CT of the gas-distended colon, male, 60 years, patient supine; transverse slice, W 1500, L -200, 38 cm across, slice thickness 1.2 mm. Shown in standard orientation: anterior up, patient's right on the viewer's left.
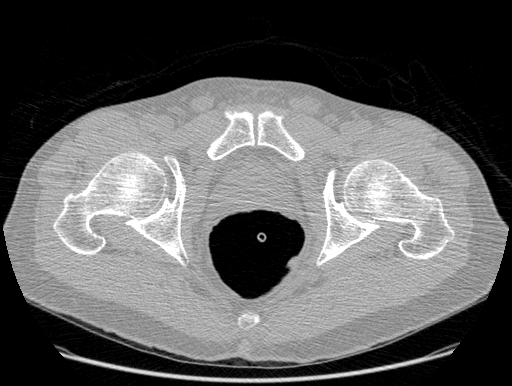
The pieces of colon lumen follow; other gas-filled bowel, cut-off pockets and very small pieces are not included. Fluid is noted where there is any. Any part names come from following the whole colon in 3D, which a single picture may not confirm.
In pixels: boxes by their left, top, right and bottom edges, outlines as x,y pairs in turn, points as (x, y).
Height: about 15 cm below the top of the iliac crests. One piece of colon lumen.
1. Rectum, near the midline: (l=209, t=211, r=303, b=297); 5.5 cm wide.